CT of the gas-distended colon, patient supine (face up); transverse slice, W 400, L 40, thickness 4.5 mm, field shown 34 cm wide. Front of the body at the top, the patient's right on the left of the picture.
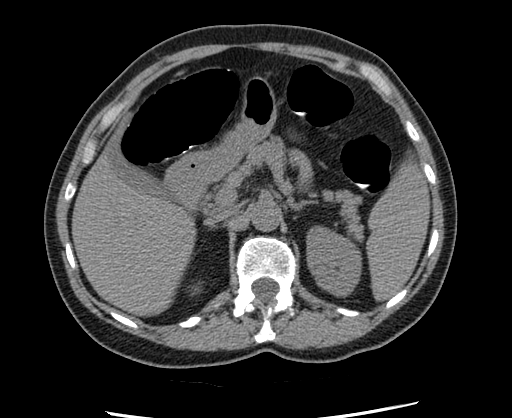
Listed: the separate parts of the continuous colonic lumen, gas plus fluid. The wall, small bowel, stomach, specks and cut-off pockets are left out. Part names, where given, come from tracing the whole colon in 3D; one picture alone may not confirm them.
Boxes give (left top right bottom), outlines (x y x y ...) and points (x y), in pixels.
Height: about 11 cm above the top of the iliac crests. The open lumen of the colon shows in 3 places.
1. Hepatic flexure, on the patient's right: outline (209 71 225 73 236 89 231 107 213 132 157 160 143 157 143 162 138 162 130 158 125 152 125 139 142 107 166 87); 4.1 cm wide; no fluid.
2. Transverse colon, on the patient's left: outline (309 66 316 67 334 84 344 86 351 96 351 105 345 113 321 124 316 124 311 119 318 111 314 106 308 105 306 109 299 106 295 109 288 99 293 76); 2.5 cm wide; gas-filled, no fluid.
3. Descending colon near the left colic (splenic) flexure, on the patient's left: (345 144 389 185); 2.2 cm wide; gas-filled, no fluid.